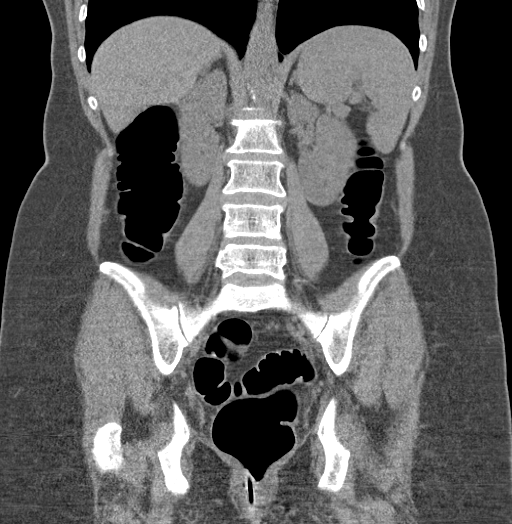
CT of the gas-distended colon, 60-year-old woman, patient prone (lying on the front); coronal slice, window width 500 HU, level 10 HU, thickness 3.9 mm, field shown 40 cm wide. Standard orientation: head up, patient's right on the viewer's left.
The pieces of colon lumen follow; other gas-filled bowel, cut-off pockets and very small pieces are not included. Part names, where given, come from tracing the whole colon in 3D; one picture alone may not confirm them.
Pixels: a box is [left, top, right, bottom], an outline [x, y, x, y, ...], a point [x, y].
Colon lumen: 10 pieces.
1. Right colic (hepatic) flexure running into the ascending colon, on the patient's right: [118, 106, 181, 250]; 3.9 cm wide; filled with gas.
2. Upper cecum or lowest ascending colon, on the patient's right: [124, 245, 149, 259]; 0.9 cm wide; gas only.
3. Sigmoid colon, on the patient's right: [195, 358, 229, 403]; 2.1 cm wide; gas-filled, no fluid.
4. Sigmoid colon, on the patient's right: [207, 337, 221, 355]; 0.8 cm wide; gas only.
5. Rectum, across the midline: outline [280, 394, 288, 394, 293, 400, 291, 420, 278, 421, 280, 427, 289, 428, 293, 442, 286, 451, 263, 465, 257, 479, 239, 457, 216, 444, 215, 421, 228, 405]; 4.6 cm wide; gas only.
6. Sigmoid colon, near the midline: [219, 320, 250, 342]; 1.6 cm wide; filled with gas.
7. Sigmoid colon, near the midline: outline [283, 351, 291, 355, 297, 351, 310, 368, 311, 376, 305, 378, 302, 374, 299, 374, 292, 381, 278, 382, 267, 389, 256, 392, 248, 391, 243, 381, 245, 376, 254, 368, 260, 374, 261, 368, 259, 365, 267, 359, 267, 355, 276, 354, 280, 357]; 2.1 cm wide; no fluid.
8. Descending colon, on the patient's left: [343, 172, 382, 237]; 2.6 cm wide; filled with gas.
9. Descending colon, on the patient's left: [349, 239, 371, 254]; 1.2 cm wide; no fluid.
10. Descending colon, on the patient's left: [359, 158, 381, 166]; 0.7 cm wide; gas only.